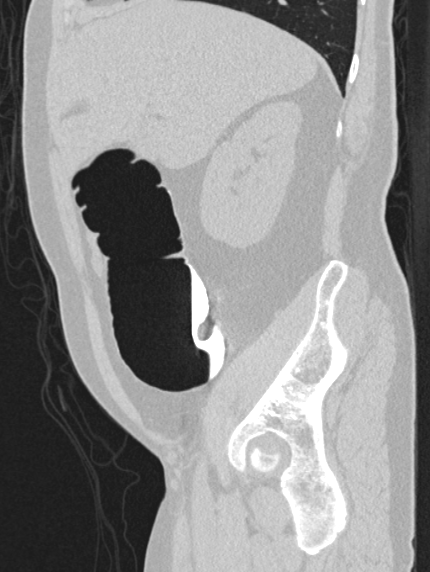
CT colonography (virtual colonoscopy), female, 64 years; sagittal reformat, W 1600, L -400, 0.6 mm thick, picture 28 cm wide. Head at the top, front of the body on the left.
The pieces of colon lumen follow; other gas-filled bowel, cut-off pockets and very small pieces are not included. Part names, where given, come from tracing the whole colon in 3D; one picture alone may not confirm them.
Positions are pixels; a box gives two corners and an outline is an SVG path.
Position: supine (lying on the back), as the fluid layers on the back side.
The plane lies 7 cm right of the midline. The open lumen of the colon shows in one place.
1. Loop of colon: outline M115 149L129 150L133 154L130 164L147 161L159 174L160 181L155 186L163 187L169 197L179 232L176 238L181 245L162 258L183 259L184 265L192 266L204 287L208 306L203 320L197 324V338L224 343L217 373L188 389L165 390L140 379L123 358L115 336L108 281L110 256L99 246L100 233L91 230L84 220L87 205H79L76 200L80 186L72 185L79 171L88 168L99 155Z; 5.9 cm wide; fluid fills about 5%, tagged (1400 HU), fluid at outline M189 265L192 266L204 287L208 306L203 320L197 324V338L199 341H222L224 343L225 349L222 363L213 377H208L209 362L206 350L195 345L192 338Z.